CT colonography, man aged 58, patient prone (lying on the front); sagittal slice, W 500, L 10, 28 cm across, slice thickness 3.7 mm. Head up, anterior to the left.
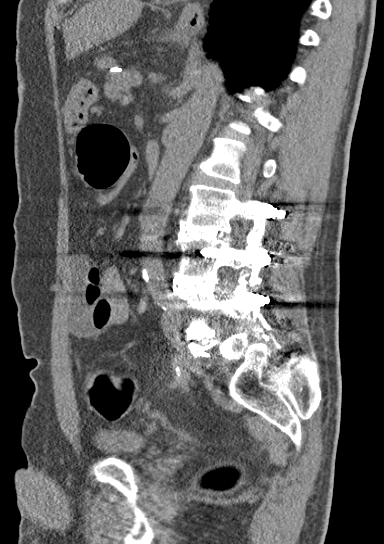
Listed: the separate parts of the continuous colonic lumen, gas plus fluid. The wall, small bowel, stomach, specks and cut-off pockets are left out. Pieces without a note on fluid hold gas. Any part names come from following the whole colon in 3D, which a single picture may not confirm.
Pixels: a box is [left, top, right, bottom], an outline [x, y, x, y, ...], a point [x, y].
The plane lies 3 cm left of the midline. 3 separate pieces of colon lumen.
1. Transverse colon: [77, 125, 128, 187]; 3.6 cm wide.
2. Sigmoid colon: outline [103, 384, 109, 385, 117, 393, 123, 396, 125, 396, 128, 392, 130, 397, 130, 400, 122, 411, 113, 418, 104, 415, 91, 401, 92, 392, 100, 391, 103, 387]; 1.9 cm wide.
3. Rectum: [211, 473, 229, 483]; 0.6 cm wide.